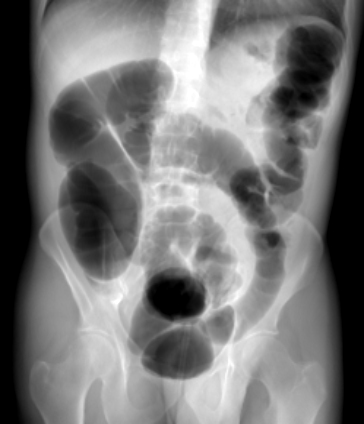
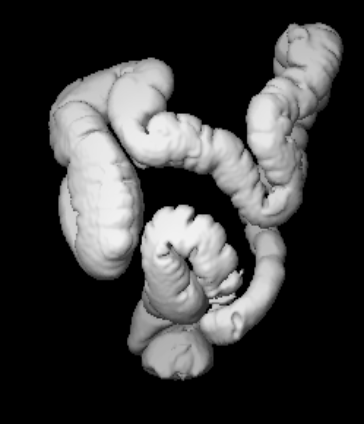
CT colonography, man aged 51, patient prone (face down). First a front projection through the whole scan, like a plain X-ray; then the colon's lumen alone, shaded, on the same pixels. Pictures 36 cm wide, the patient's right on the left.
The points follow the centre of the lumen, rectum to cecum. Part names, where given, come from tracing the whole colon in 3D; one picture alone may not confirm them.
Positions are pixels; a box gives two corners and an outline is an SVG path.
Rectum: (x=188, y=370) to (x=171, y=343) to (x=157, y=314) to (x=168, y=302).
Rectosigmoid region: (x=168, y=302) to (x=178, y=290) to (x=183, y=300).
Sigmoid colon: (x=183, y=300) to (x=165, y=274) to (x=159, y=239) to (x=192, y=233) to (x=212, y=260) to (x=224, y=283) to (x=216, y=310) to (x=220, y=329) to (x=251, y=308) to (x=267, y=278) to (x=270, y=265).
Junction of the sigmoid and descending colon: (x=270, y=265) to (x=269, y=239) to (x=255, y=214) to (x=243, y=196).
Descending colon: (x=243, y=196) to (x=262, y=178) to (x=292, y=180) to (x=286, y=151) to (x=287, y=118) to (x=306, y=84) to (x=301, y=55).
Splenic flexure: (x=301, y=55) to (x=318, y=44) to (x=312, y=78).
Transverse colon: (x=312, y=78) to (x=289, y=101) to (x=265, y=111) to (x=271, y=146) to (x=286, y=175) to (x=277, y=209) to (x=247, y=194) to (x=227, y=161) to (x=192, y=147) to (x=157, y=152) to (x=132, y=132) to (x=142, y=98) to (x=142, y=85) to (x=126, y=93).
Hepatic flexure: (x=126, y=93) to (x=88, y=103) to (x=70, y=122).
Ascending colon: (x=70, y=122) to (x=81, y=143) to (x=102, y=169) to (x=114, y=206).
Upper cecum or lowest ascending colon: (x=114, y=206) to (x=111, y=244) to (x=100, y=251).
Cecum: (x=100, y=251) to (x=94, y=220).
Centerline length 179 cm. Gas 2,740 mL, fluid 90 mL. Most fluid lies in the transverse colon (70 mL). The lumen is widest in the cecum (5.2 cm). The splenic flexure is 16 cm and the hepatic flexure 10 cm above the top of the iliac crests.